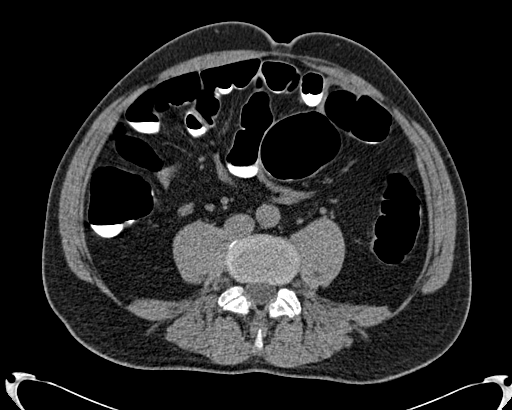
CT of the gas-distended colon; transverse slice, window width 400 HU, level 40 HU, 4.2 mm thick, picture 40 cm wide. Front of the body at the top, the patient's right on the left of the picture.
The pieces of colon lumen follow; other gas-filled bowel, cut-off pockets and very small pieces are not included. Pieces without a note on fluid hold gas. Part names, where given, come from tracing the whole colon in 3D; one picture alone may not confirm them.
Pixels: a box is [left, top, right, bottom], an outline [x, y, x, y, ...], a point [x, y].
The fluid lies against the posterior wall of the bowel, so the patient is supine.
The slice lies about 2 cm above the iliac crests. 4 separate pieces of colon lumen.
| Part | Side | Place | Width | Content |
| --- | --- | --- | --- | --- |
| ascending colon | on the patient's right | [90, 168, 151, 236] | 3.4 cm | fluid fills about 10%, contrast-tagged, about 750 HU, up to 12 mm deep, fluid at [92, 221, 122, 236] |
| sigmoid colon | on the patient's left | [262, 113, 337, 177] | 4.6 cm | gas |
| sigmoid colon | on the patient's left | outline [338, 92, 351, 95, 353, 106, 359, 102, 360, 98, 363, 98, 371, 100, 382, 108, 390, 116, 386, 134, 379, 140, 368, 140, 356, 135, 350, 123, 347, 127, 337, 123, 327, 112, 327, 102, 332, 95] | 2.8 cm | gas |
| descending colon | on the patient's left | [375, 177, 417, 262] | 2.8 cm | gas |
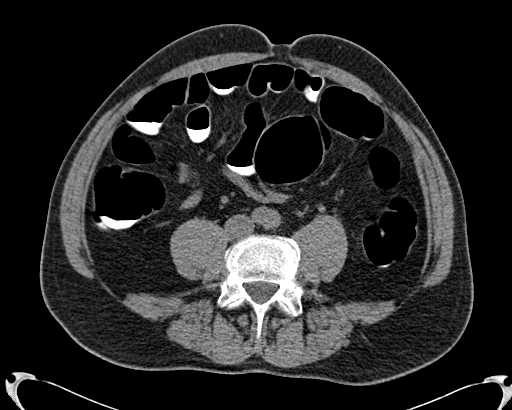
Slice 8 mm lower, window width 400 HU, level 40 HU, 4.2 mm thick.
5 separate pieces of colon lumen.
| Part | Side | Place | Width | Content |
| --- | --- | --- | --- | --- |
| ascending colon | on the patient's right | [96, 167, 163, 228] | 3.4 cm | fluid fills about 10%, contrast-tagged, about 600 HU, up to 11 mm deep, fluid at [102, 215, 136, 228] |
| sigmoid colon | near the midline | [257, 118, 320, 181] | 4.6 cm | gas |
| sigmoid colon | on the patient's left | [321, 88, 382, 136] | 3.1 cm | gas |
| descending colon near the sigmoid colon | on the patient's left | outline [401, 203, 412, 213, 414, 236, 403, 255, 389, 257, 386, 262, 382, 263, 374, 262, 368, 254, 365, 233, 369, 228, 374, 228, 377, 231, 377, 237, 383, 241, 387, 235, 387, 230, 382, 225, 382, 219, 388, 213, 400, 214, 402, 209, 395, 207, 395, 205] | 2.1 cm | gas |
| sigmoid colon near the descending colon | on the patient's left | [373, 152, 396, 182] | 1.7 cm | gas |
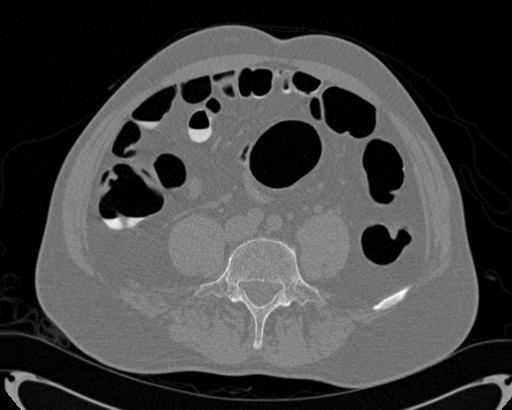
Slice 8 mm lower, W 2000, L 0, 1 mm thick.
The open lumen of the colon shows in 7 places.
| Part | Side | Place | Width | Content |
| --- | --- | --- | --- | --- |
| ascending colon | on the patient's right | outline [119, 164, 127, 165, 139, 176, 149, 189, 162, 198, 162, 204, 159, 209, 138, 220, 132, 227, 112, 228, 104, 222, 100, 202, 112, 187, 110, 180, 115, 181, 118, 178, 114, 167] | 3.4 cm | fluid fills about 15%, tagged (620 HU), up to 11 mm deep, fluid at [104, 215, 146, 228] |
| ascending colon near the cecum | on the patient's right | [154, 154, 185, 187] | 2.1 cm | gas |
| sigmoid colon | near the midline | [250, 121, 320, 187] | 4.5 cm | gas |
| sigmoid colon | on the patient's left | [310, 98, 319, 118] | 0.7 cm | gas |
| sigmoid colon | on the patient's left | [323, 87, 374, 137] | 3.0 cm | gas |
| descending colon near the sigmoid colon | on the patient's left | [362, 225, 410, 263] | 2.3 cm | gas |
| sigmoid colon near the descending colon | on the patient's left | [363, 140, 403, 203] | 2.8 cm | gas |